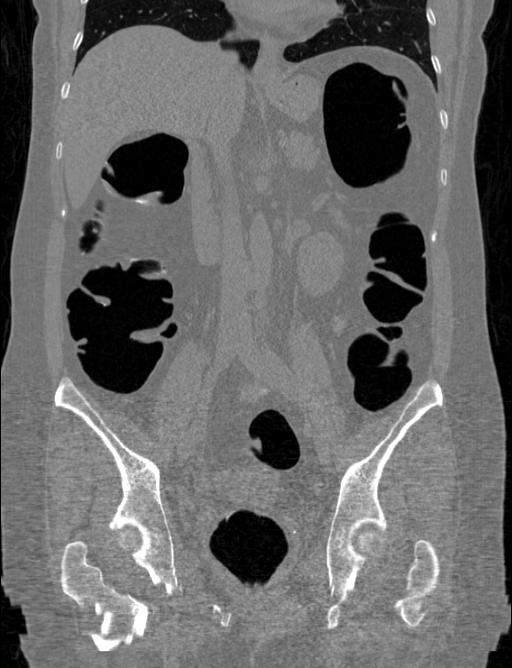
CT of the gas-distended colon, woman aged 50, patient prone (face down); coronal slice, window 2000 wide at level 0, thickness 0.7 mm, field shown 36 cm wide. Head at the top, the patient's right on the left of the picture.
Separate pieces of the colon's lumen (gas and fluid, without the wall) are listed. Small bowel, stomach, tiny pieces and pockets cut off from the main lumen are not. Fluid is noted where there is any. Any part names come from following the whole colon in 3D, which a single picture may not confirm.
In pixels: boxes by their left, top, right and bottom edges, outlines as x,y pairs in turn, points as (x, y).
9 separate pieces of colon lumen.
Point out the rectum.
Near the midline, (l=210, t=511, r=287, b=583), 4.4 cm wide.
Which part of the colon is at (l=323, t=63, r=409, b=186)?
Descending colon running into the left colic (splenic) flexure, 5.4 cm wide.
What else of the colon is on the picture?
Cecum near the ascending colon, on the patient's right, (l=67, t=260, r=172, b=392), 3.9 cm wide, almost all gas.
Transverse colon, on the patient's right, (l=81, t=225, r=96, b=250), 0.8 cm wide.
Hepatic flexure, on the patient's right, (l=102, t=134, r=187, b=202), 3.8 cm wide.
Sigmoid colon, near the midline, (l=250, t=410, r=299, b=468), 2.6 cm wide.
Junction of the sigmoid and descending colon, on the patient's left, (l=348, t=335, r=410, b=410), 3.0 cm wide.
Descending colon, on the patient's left, outline (371,272,380,274,403,289,420,295,421,300,414,304,400,320,390,322,379,320,373,316,364,301,364,293,374,284,372,280,368,279,368,274), 2.8 cm wide.
Descending colon, on the patient's left, outline (389,213,400,214,406,219,400,222,401,225,415,226,420,231,424,247,420,256,424,258,426,278,422,290,406,282,398,273,375,265,385,263,384,256,370,255,371,236,383,227,378,225,382,217), 3.0 cm wide.